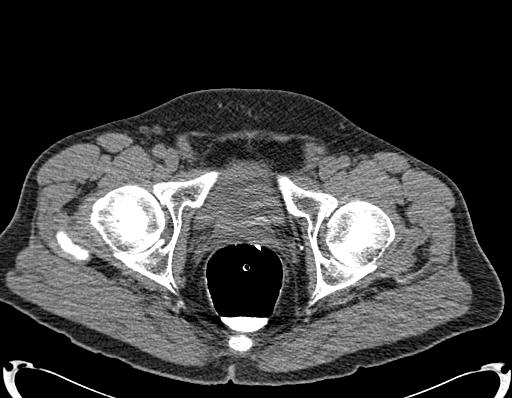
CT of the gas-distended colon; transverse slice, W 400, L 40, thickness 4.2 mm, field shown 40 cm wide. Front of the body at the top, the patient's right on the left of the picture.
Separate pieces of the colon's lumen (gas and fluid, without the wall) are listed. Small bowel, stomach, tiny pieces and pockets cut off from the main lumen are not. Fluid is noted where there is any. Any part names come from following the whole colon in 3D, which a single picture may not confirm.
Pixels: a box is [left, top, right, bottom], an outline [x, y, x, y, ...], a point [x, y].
Patient supine (lying on the back): fluid settles along the posterior wall.
Height: about 16 cm below the top of the iliac crests. Colon lumen: one piece.
1. Rectum, near the midline: [207, 245, 281, 330]; 5.4 cm wide; 10% of it is fluid, tagged (1690 HU), up to 13 mm deep, fluid at [221, 314, 267, 330].